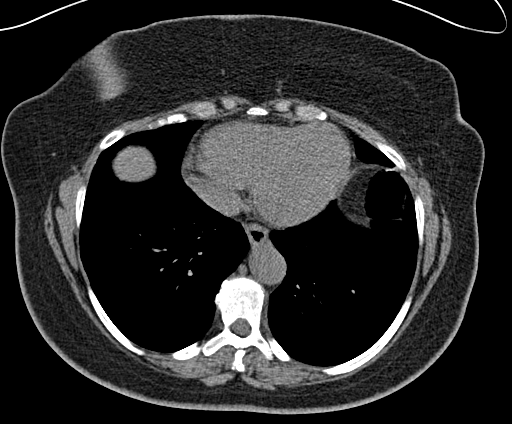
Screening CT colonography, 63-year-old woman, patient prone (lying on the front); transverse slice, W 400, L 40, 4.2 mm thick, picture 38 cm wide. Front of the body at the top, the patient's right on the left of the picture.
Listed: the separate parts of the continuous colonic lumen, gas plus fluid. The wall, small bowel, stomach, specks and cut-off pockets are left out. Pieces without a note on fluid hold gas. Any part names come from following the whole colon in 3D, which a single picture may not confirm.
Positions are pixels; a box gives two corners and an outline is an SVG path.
Level: about 22 cm above the top of the iliac crests. Colon lumen: 2 pieces.
1. Left colic (splenic) flexure, on the patient's left: x1=367 y1=173 x2=402 y2=217; 2.4 cm wide.
2. Left colic (splenic) flexure, on the patient's left: x1=375 y1=221 x2=390 y2=229; 0.6 cm wide.
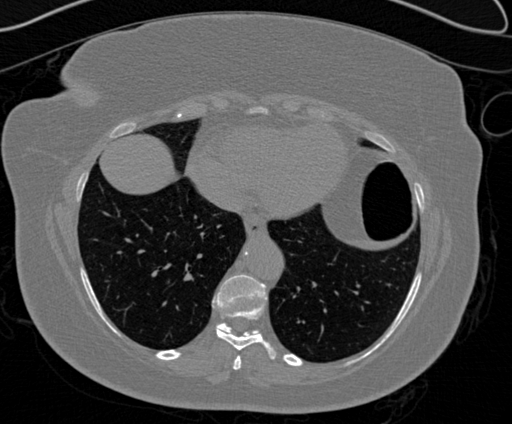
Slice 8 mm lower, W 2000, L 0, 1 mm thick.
Colon lumen: one piece.
1. Left colic (splenic) flexure, on the patient's left: x1=362 y1=163 x2=411 y2=240; 3.6 cm wide.
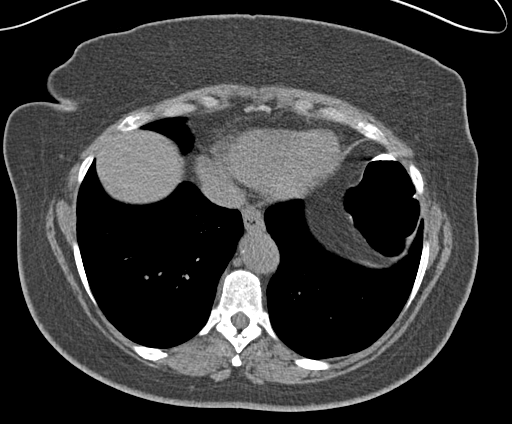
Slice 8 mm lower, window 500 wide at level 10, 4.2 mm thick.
Colon lumen: one piece.
1. Descending colon running into the left colic (splenic) flexure, on the patient's left: x1=348 y1=154 x2=418 y2=253; 4.4 cm wide; a little fluid, tagged (810 HU), up to 7 mm deep, fluid at x1=373 y1=154 x2=394 y2=162.